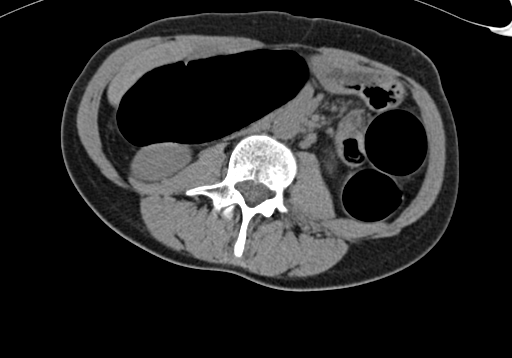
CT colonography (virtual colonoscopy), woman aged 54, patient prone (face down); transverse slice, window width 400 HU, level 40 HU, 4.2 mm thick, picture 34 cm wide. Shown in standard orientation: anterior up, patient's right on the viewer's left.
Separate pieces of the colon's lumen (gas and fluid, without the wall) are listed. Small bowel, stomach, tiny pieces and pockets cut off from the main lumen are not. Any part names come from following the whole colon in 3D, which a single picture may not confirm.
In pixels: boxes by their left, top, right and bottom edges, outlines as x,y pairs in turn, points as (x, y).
Level: about 4 cm above the top of the iliac crests. The open lumen of the colon shows in 3 places.
Transverse colon running into the hepatic flexure, on the patient's right, at (l=118, t=51, r=304, b=144): 5.1 cm wide, gas only. Descending colon, on the patient's left, at (l=344, t=173, r=394, b=219): 3.1 cm wide, gas-filled, no fluid. Transverse colon, on the patient's left, at (l=366, t=111, r=425, b=173): 3.8 cm wide, gas only.